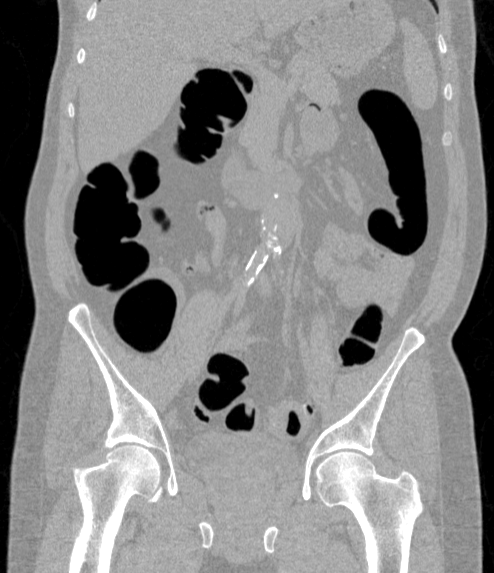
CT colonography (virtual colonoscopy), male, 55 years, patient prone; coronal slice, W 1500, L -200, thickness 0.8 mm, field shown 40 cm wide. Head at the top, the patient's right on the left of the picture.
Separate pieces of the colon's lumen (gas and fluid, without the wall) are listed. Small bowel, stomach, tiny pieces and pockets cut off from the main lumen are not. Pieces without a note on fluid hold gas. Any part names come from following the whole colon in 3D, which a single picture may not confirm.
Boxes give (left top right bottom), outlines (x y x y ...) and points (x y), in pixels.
11 separate pieces of colon lumen.
1. Ascending colon near the cecum, on the patient's right: (74 164 148 289); 4.5 cm wide.
2. Cecum, on the patient's right: (114 280 175 350); 4.6 cm wide.
3. Transverse colon, on the patient's right: (130 152 158 198); 2.1 cm wide.
4. Right colic (hepatic) flexure running into the ascending colon, on the patient's right: outline (205 69 227 73 246 106 242 117 233 125 231 118 216 115 222 131 210 126 205 128 210 134 220 135 220 145 210 157 201 154 203 161 193 162 179 149 179 131 186 128 181 117 181 109 186 108 181 95 191 81 199 82 196 74); 3.3 cm wide.
5. Sigmoid colon, on the patient's right: outline (217 354 228 355 240 361 247 373 239 380 244 386 242 391 224 406 212 409 206 406 199 393 201 386 207 379 216 383 220 381 219 374 208 369 210 359); 2.1 cm wide.
6. Sigmoid colon, near the midline: (226 404 253 429); 1.5 cm wide.
7. Right colic (hepatic) flexure, near the midline: (233 72 251 92); 0.7 cm wide.
8. Sigmoid colon, near the midline: (287 412 299 433); 0.9 cm wide.
9. Junction of the sigmoid and descending colon, on the patient's left: (339 338 373 364); 1.9 cm wide.
10. Junction of the sigmoid and descending colon, on the patient's left: (352 306 381 341); 1.9 cm wide.
11. Splenic flexure running into the transverse colon, on the patient's left: outline (373 90 396 96 418 130 426 230 421 244 408 254 393 251 369 231 370 216 377 210 390 214 398 229 403 228 405 221 397 205 400 197 390 184 390 172 377 139 359 110 361 97); 3.4 cm wide.